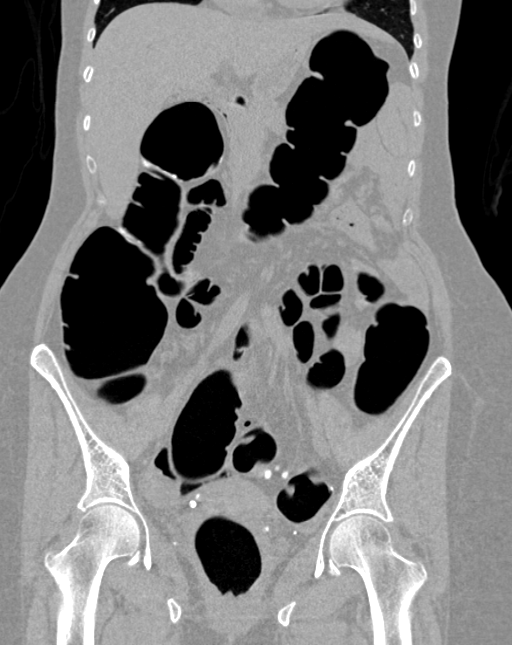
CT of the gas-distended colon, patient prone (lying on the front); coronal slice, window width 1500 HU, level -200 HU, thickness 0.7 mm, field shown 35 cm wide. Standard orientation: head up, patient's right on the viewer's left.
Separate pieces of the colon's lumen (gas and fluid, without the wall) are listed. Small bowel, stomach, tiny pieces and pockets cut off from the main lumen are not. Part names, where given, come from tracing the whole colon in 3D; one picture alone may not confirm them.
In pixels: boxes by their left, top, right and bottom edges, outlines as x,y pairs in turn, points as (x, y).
Colon lumen: 11 pieces.
1. Ascending colon near the cecum, on the patient's right: (l=61, t=227, r=166, b=378); 6.4 cm wide; gas, with bright residue at its wall.
2. Cecum, on the patient's right: (l=100, t=376, r=143, b=402); 1.6 cm wide; filled with gas.
3. Transverse colon, on the patient's right: (l=123, t=173, r=179, b=253); 2.7 cm wide; filled with gas.
4. Transverse colon near the right colic (hepatic) flexure, on the patient's right: (l=141, t=102, r=222, b=179); 4.7 cm wide; gas, with bright residue at its wall.
5. Transverse colon, on the patient's right: (l=158, t=273, r=179, b=294); 1.1 cm wide; no fluid.
6. Sigmoid colon near the rectum, on the patient's right: (l=172, t=371, r=240, b=477); 3.8 cm wide; gas-filled, no fluid.
7. Rectum: (l=196, t=519, r=260, b=594); 3.9 cm wide; gas-filled, no fluid.
8. Sigmoid colon, near the midline: outline (256,430,268,434,273,440,275,445,274,454,269,460,261,458,257,459,247,471,239,471,234,466,233,453,238,446,247,445,255,439,255,433,247,434); 1.6 cm wide; filled with gas.
9. Splenic flexure running into the transverse colon, on the patient's left: outline (336,32,356,35,376,59,387,64,384,101,369,121,358,125,347,118,343,122,355,129,354,141,347,152,339,152,345,158,336,176,318,176,327,191,319,203,311,205,309,216,293,223,282,217,279,231,258,234,244,220,250,195,261,186,280,186,271,176,270,164,281,144,295,148,287,138,287,132,295,129,287,124,288,104,306,78,324,79,318,70,311,69,310,59,316,44); 4.3 cm wide; filled with gas.
10. Sigmoid colon, on the patient's left: outline (302,474,305,474,315,486,325,485,329,495,309,518,294,521,289,519,279,508,278,496,283,490,286,497,291,499,295,492,295,485,289,481,295,476); 2.0 cm wide; filled with gas.
11. Sigmoid-descending junction, on the patient's left: (l=355, t=304, r=428, b=412); 4.0 cm wide; filled with gas.